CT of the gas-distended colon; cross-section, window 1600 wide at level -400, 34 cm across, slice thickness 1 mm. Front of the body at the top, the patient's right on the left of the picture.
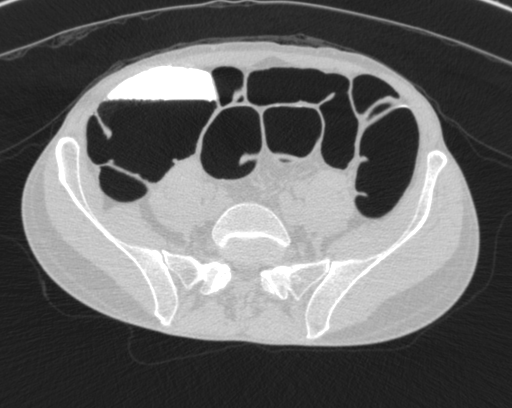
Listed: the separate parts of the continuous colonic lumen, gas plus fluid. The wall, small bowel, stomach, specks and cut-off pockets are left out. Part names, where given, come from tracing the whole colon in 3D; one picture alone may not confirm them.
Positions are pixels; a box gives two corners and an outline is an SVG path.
The fluid lies against the anterior wall of the bowel, so the patient is prone (lying on the front).
Height: about 5 cm below the iliac crests. The open lumen of the colon shows in 5 places.
1. Cecum near the ascending colon, on the patient's right: x1=87 y1=66 x2=215 y2=181; 6.1 cm wide; fluid fills about 30%, tagged bright, near 790 HU, up to 26 mm deep, fluid at x1=103 y1=66 x2=214 y2=104.
2. Stretch from the ascending colon to the cecum, on the patient's right: x1=100 y1=167 x2=145 y2=200; 1.7 cm wide; gas only.
3. Sigmoid colon, near the midline: x1=201 y1=107 x2=260 y2=178; 3.1 cm wide; gas only.
4. Sigmoid colon, on the patient's left: x1=264 y1=107 x2=320 y2=156; 3.1 cm wide; gas-filled, no fluid.
5. Sigmoid-descending junction, on the patient's left: x1=356 y1=108 x2=417 y2=216; 3.5 cm wide; filled with gas.
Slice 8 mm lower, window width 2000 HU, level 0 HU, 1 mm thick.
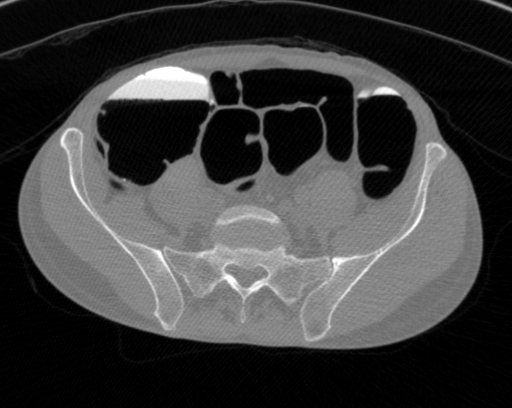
The open lumen of the colon shows in 4 places.
1. Cecum, on the patient's right: x1=98 y1=66 x2=210 y2=184; 5.9 cm wide; 30% of it is fluid, contrast-tagged, about 780 HU, up to 26 mm deep, fluid at x1=105 y1=66 x2=210 y2=104.
2. Sigmoid colon, near the midline: x1=201 y1=109 x2=261 y2=182; 3.0 cm wide; gas only.
3. Sigmoid colon, near the midline: x1=264 y1=108 x2=322 y2=173; 3.4 cm wide; no fluid.
4. Sigmoid colon near the descending colon, on the patient's left: x1=358 y1=87 x2=415 y2=197; 3.8 cm wide; about 5% fluid, contrast-tagged, about 680 HU, up to 9 mm deep, fluid at x1=358 y1=87 x2=400 y2=100.
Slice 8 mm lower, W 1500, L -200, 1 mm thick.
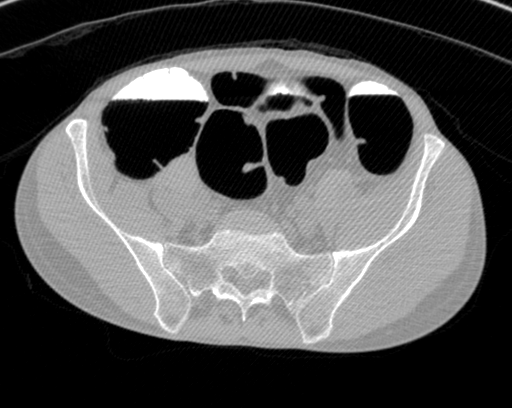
5 separate pieces of colon lumen.
1. Cecum, on the patient's right: x1=103 y1=67 x2=207 y2=177; 5.5 cm wide; about 30% fluid, contrast-tagged, about 770 HU, up to 26 mm deep, fluid at x1=110 y1=67 x2=207 y2=105.
2. Sigmoid colon, near the midline: x1=196 y1=110 x2=265 y2=198; 3.6 cm wide; gas-filled, no fluid.
3. Sigmoid colon, on the patient's left: x1=266 y1=115 x2=327 y2=184; 3.2 cm wide; gas only.
4. Sigmoid colon, near the midline: outline M276 85H282L290 89L297 88L301 92V94H292L290 104L284 109L276 107L272 108L271 106L268 107V103L273 96L269 93L272 88Z; 1.5 cm wide; fluid fills about 55%, tagged bright, near 420 HU, up to 9 mm deep, fluid at x1=269 y1=85 x2=301 y2=98.
5. Sigmoid colon, on the patient's left: x1=349 y1=81 x2=412 y2=173; 3.6 cm wide; fluid fills about 15%, tagged (870 HU), up to 12 mm deep, fluid at x1=349 y1=81 x2=398 y2=98.